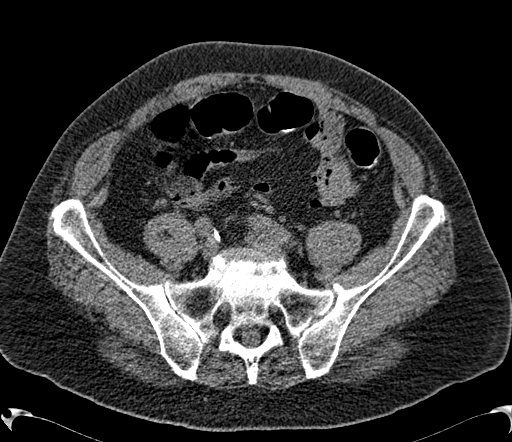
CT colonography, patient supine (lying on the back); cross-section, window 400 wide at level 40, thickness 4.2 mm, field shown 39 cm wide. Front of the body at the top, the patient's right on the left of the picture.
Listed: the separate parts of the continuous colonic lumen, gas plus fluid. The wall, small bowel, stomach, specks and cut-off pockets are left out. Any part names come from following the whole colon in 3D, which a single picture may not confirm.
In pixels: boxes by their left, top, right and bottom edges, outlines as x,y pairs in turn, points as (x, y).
The slice lies about 5 cm below the top of the iliac crests. The open lumen of the colon shows in 5 places.
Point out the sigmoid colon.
Near the midline, (l=194, t=94, r=250, b=134), 2.5 cm wide, gas only; near the midline, (l=259, t=110, r=275, b=131), 0.8 cm wide, gas-filled, no fluid; on the patient's left, (l=272, t=94, r=311, b=127), 2.3 cm wide, no fluid.
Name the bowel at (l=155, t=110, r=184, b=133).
Cecum, 1.5 cm wide, no fluid.
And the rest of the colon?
Sigmoid-descending junction, on the patient's left, (l=347, t=130, r=377, b=164), 1.8 cm wide, no fluid.
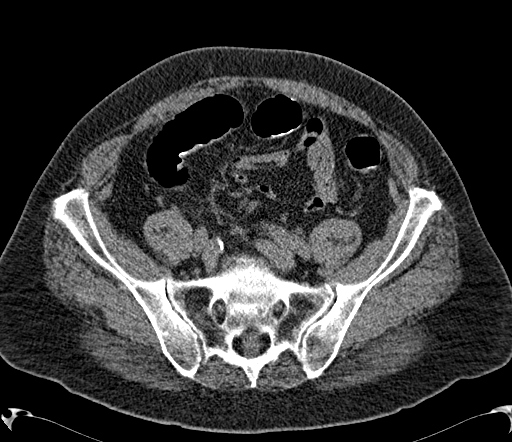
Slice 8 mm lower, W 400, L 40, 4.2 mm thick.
Colon lumen: 3 pieces.
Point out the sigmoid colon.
On the patient's right, outline (221,95,234,100,240,107,242,115,239,123,230,124,221,134,208,136,205,141,192,141,189,147,179,151,176,157,180,160,175,163,172,174,175,176,182,171,181,178,169,184,152,174,150,149,160,134,165,132,166,126,176,122,177,116,197,103), 2.9 cm wide, gas, with bright residue at its wall; near the midline, (l=253, t=96, r=300, b=135), 2.5 cm wide, gas-filled; some tagged residue lies along the wall.
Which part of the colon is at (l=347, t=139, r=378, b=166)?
Sigmoid-descending junction, 1.9 cm wide, gas only.
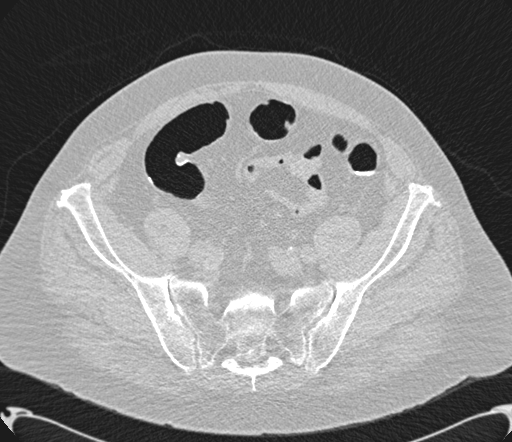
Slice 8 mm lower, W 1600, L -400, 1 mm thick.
4 separate pieces of colon lumen.
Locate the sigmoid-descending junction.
On the patient's left, (l=349, t=144, r=375, b=174), 1.9 cm wide, 10% of it is fluid, contrast-tagged, about 950 HU, up to 4 mm deep, fluid at (l=354, t=170, r=373, b=174).
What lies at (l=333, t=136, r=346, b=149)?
Sigmoid colon, 0.8 cm wide, gas only.
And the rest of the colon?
Sigmoid colon, on the patient's right, outline (215,102,224,107,228,116,224,120,223,133,193,151,179,150,174,157,174,163,179,167,187,163,196,167,203,181,201,190,187,198,160,188,146,169,146,152,151,142,179,115), 3.0 cm wide, gas-filled; some tagged residue lies along the wall.
Sigmoid colon, near the midline, (l=250, t=100, r=294, b=138), 2.3 cm wide, gas-filled, no fluid.